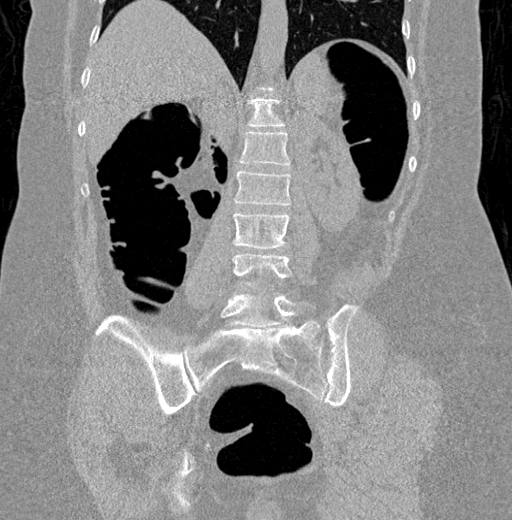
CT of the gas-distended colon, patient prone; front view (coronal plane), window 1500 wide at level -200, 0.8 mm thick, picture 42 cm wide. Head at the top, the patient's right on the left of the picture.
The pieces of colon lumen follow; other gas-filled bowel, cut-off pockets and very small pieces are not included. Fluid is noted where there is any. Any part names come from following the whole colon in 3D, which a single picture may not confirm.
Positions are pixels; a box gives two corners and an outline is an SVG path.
The open lumen of the colon shows in 4 places.
Loop of colon, on the patient's right, at outline M169 103L185 107L199 128V148L187 167L181 166L182 155L175 159L174 176L157 169L150 174L162 180L155 188L173 186L189 222L187 243L177 248L185 254L181 282L136 277L171 290L162 303L129 288L125 273L116 268L113 245L127 244L112 241L110 224L116 220L108 218L103 202L110 197L101 193L111 186L100 185L97 166L131 120L140 114L150 120L154 107Z: 5.6 cm wide. Loop of colon, on the patient's right, at x1=134 y1=301 x2=155 y2=310: 0.6 cm wide. Loop of colon, across the midline, at x1=210 y1=383 x2=311 y2=475: 4.5 cm wide. Loop of colon, on the patient's left, at outline M341 42L377 57L395 76L404 99L406 147L395 183L381 200L365 196L366 188L361 184L350 150L351 146L372 139L349 143L343 131L351 119H343L342 115L347 99L345 83L332 73L327 55L332 46Z: 4.8 cm wide.